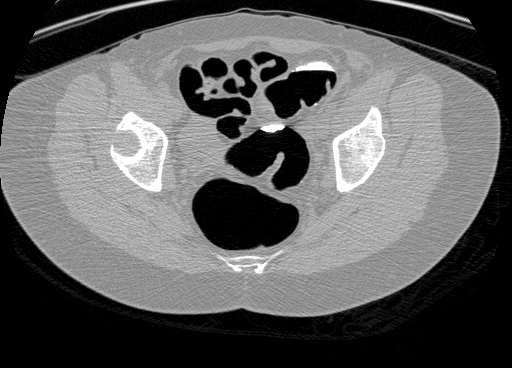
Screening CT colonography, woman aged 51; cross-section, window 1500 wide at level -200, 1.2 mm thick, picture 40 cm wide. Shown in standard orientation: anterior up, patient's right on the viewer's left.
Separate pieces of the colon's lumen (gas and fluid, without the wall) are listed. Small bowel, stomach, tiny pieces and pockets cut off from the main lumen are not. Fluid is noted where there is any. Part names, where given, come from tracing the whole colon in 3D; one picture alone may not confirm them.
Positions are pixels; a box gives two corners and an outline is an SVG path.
The fluid lies against the anterior wall of the bowel, so the patient is prone (face down).
Level: about 11 cm below the top of the iliac crests. 3 separate pieces of colon lumen.
| Part | Side | Place | Width | Content |
| --- | --- | --- | --- | --- |
| rectum near the sigmoid colon | across the midline | x1=193 y1=179 x2=298 y2=249 | 5.1 cm | gas |
| sigmoid colon | near the midline | outline M269 125L287 126L304 141L308 154L307 168L295 184L277 188L272 181L285 158L282 150L276 153L271 164L255 175L243 172L226 158L230 148Z | 2.8 cm | fluid fills about 5%, tagged (2190 HU), up to 8 mm deep, fluid at x1=262 y1=125 x2=283 y2=134 |
| sigmoid colon | on the patient's left | outline M314 62H323L333 69L334 83L331 86L330 79L327 78L324 82L325 93L318 100L308 105L301 97L298 100L300 106L294 113L286 117L279 116L267 97V88L277 81L286 80L295 68Z | 2.6 cm | fluid fills about 10%, tagged (1050 HU), up to 9 mm deep, fluid at x1=293 y1=62 x2=333 y2=72 |